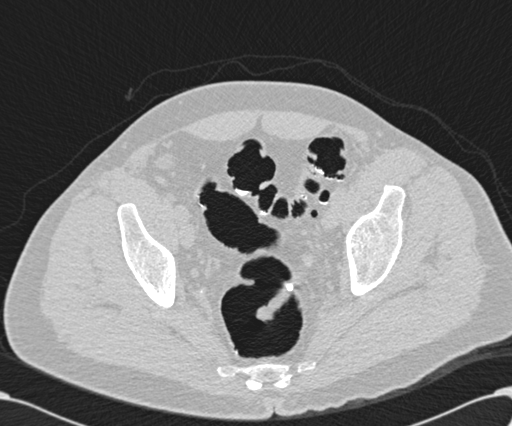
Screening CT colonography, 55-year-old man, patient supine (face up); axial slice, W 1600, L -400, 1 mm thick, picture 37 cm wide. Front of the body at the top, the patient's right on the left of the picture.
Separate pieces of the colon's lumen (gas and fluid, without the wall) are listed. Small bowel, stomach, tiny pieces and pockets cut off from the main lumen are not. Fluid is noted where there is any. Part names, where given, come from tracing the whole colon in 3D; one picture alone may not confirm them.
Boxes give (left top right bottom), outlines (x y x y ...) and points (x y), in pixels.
Height: about 11 cm below the iliac crests. 7 separate pieces of colon lumen.
1. Sigmoid colon near the rectum, near the midline: outline (208 183 214 183 215 191 232 195 243 202 259 224 275 232 274 240 269 245 242 252 237 246 229 246 218 239 208 226 204 213 208 209 207 205 200 202 200 194); 3.1 cm wide.
2. Rectum near the sigmoid colon, near the midline: outline (269 257 287 268 289 278 280 282 280 287 266 304 255 310 254 316 267 324 293 298 301 325 294 344 286 351 257 357 241 355 226 325 222 300 232 288 254 285 252 277 242 276 246 263); 2.7 cm wide.
3. Sigmoid colon, near the midline: outline (248 140 257 142 260 146 258 149 260 157 268 157 274 164 272 177 258 184 260 191 270 185 276 190 266 211 260 207 260 195 258 193 253 195 253 192 248 189 234 187 235 176 228 173 229 160 245 147 244 143); 2.3 cm wide; gas, with bright residue at its wall.
4. Sigmoid colon, on the patient's left: (272 199 287 217); 1.0 cm wide.
5. Sigmoid colon, on the patient's left: (292 202 304 216); 0.7 cm wide.
6. Sigmoid colon, on the patient's left: (306 180 317 192); 0.7 cm wide.
7. Sigmoid colon, on the patient's left: outline (318 138 337 138 341 140 342 147 339 148 338 155 344 160 344 164 341 169 338 169 334 173 338 176 342 175 340 178 336 175 325 175 325 172 321 167 317 166 314 162 309 161 308 158 314 162 318 158 318 155 309 147 310 144); 1.6 cm wide; gas-filled; some tagged residue lies along the wall.